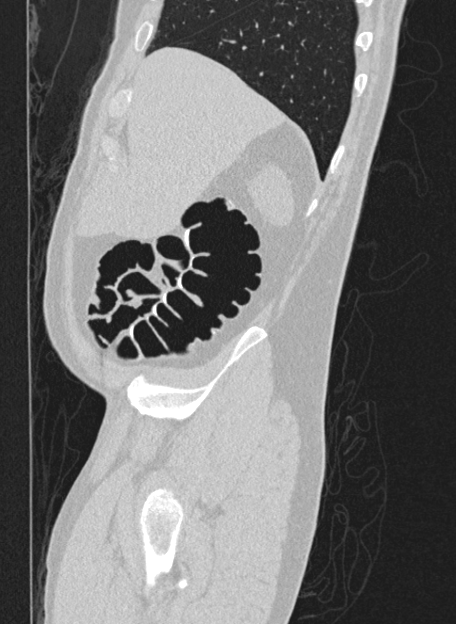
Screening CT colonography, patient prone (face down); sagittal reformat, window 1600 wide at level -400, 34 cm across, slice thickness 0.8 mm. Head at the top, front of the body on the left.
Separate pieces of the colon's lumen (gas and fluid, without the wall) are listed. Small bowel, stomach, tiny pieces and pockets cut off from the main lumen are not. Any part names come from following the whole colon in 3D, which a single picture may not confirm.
Positions are pixels; a box gives two corners and an outline is an SVG path.
The plane lies 11 cm right of the midline. 3 separate pieces of colon lumen.
Ascending colon at x1=117 y1=337 x2=137 y2=357: 1.2 cm wide, no fluid. Ascending colon at outline M141 321H145L161 343L163 348L167 351V353L146 356L143 353L139 343L134 336L135 326Z: 1.5 cm wide, gas only. Ascending colon near the hepatic flexure at outline M217 198L255 230L258 246L246 253L259 258L260 271L254 273L259 283L243 288L247 302H230L235 315L216 316L220 324L210 327L208 338L195 336L184 351H171L149 319L169 326L157 313L160 303L183 319L167 301L175 290L204 306L182 277L188 271L207 277L193 260L211 253L193 252L190 231L202 222L184 226L182 218L192 205Z: 3.5 cm wide, gas-filled; some tagged residue lies along the wall.